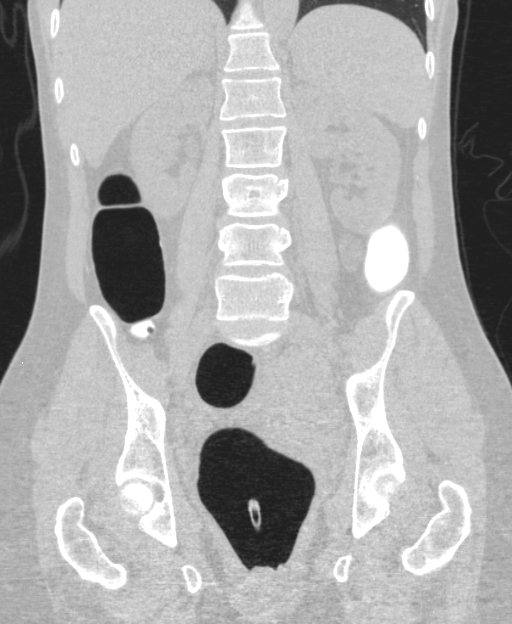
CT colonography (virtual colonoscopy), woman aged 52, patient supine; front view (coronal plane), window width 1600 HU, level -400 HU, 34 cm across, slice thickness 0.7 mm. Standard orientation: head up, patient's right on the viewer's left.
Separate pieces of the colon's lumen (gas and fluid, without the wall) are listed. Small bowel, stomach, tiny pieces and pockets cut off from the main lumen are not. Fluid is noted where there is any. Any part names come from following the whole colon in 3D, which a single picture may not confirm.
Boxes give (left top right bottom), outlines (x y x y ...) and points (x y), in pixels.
The open lumen of the colon shows in 5 places.
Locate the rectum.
Across the midline, (198 429 313 567), 6.2 cm wide.
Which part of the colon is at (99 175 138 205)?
Ascending colon, 1.9 cm wide.
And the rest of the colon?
Ascending colon near the cecum, on the patient's right, (93 208 164 321), 4.4 cm wide.
Sigmoid colon, near the midline, (196 344 253 406), 3.5 cm wide.
Descending colon, on the patient's left, (364 224 409 291), 2.9 cm wide, filled with fluid, contrast-tagged, about 870 HU.